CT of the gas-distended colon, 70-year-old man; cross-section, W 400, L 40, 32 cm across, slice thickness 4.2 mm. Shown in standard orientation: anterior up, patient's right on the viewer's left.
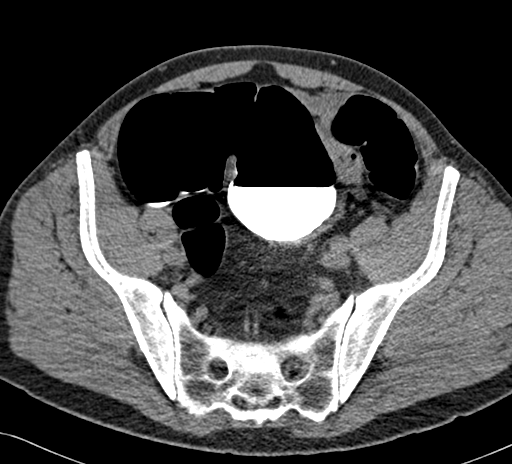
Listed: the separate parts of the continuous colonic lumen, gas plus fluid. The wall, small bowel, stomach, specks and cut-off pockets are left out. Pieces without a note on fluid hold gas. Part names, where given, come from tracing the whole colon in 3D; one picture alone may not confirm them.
Boxes give (left top right bottom), outlines (x y x y ...) and points (x y), in pixels.
Position: supine (lying on the back), as the fluid layers on the back side.
Height: about 9 cm below the iliac crests. 4 separate pieces of colon lumen.
1. Colonic loop, across the midline: (119 84 333 238); 6.0 cm wide; 20% of it is fluid, tagged bright, near 950 HU, up to 34 mm deep, fluid at (233 184 332 238) and (144 199 169 206).
2. Colonic loop, on the patient's right: (174 197 218 226); 1.6 cm wide.
3. Colonic loop, on the patient's right: (183 226 223 270); 2.1 cm wide.
4. Colonic loop, on the patient's left: outline (354 97 369 98 384 105 406 129 415 159 411 186 403 197 378 187 371 179 374 170 367 166 363 154 369 144 366 138 360 142 348 141 335 130 340 113); 2.9 cm wide.